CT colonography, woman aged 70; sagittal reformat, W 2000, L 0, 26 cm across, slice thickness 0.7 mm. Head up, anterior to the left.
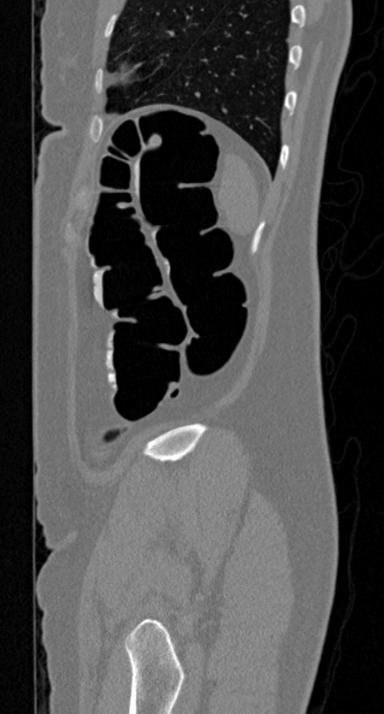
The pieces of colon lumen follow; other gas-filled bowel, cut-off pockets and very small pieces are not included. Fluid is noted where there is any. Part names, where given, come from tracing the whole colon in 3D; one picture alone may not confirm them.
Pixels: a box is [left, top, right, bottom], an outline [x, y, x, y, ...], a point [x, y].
Patient prone (face down): fluid settles along the anterior wall.
The plane lies 10 cm left of the midline. 4 separate pieces of colon lumen.
| Part | Place | Width | Content |
| --- | --- | --- | --- |
| transverse colon | outline [102, 193, 129, 194, 130, 201, 115, 206, 133, 208, 129, 217, 139, 225, 161, 278, 145, 298, 167, 297, 186, 328, 179, 343, 156, 343, 178, 353, 179, 376, 167, 383, 153, 410, 136, 419, 117, 410, 119, 389, 108, 379, 116, 370, 108, 366, 107, 355, 114, 325, 138, 320, 115, 317, 118, 307, 107, 308, 95, 298, 94, 273, 112, 266, 97, 265, 85, 245] | 3.8 cm | 5% of it is fluid, contrast-tagged, about 520 HU, up to 8 mm deep, fluid at [94, 270, 105, 306], [107, 332, 114, 369] and [108, 372, 117, 388] |
| transverse colon near the splenic flexure | [100, 157, 129, 188] | 1.8 cm | gas |
| splenic flexure running into the transverse colon | outline [127, 120, 131, 120, 134, 124, 140, 146, 139, 150, 132, 156, 117, 147, 112, 140, 115, 131] | 1.6 cm | gas |
| descending colon running into the splenic flexure | outline [164, 111, 200, 120, 204, 128, 198, 133, 212, 136, 217, 146, 210, 180, 180, 181, 176, 187, 203, 187, 210, 191, 215, 222, 198, 234, 222, 230, 232, 248, 228, 265, 211, 275, 231, 273, 239, 279, 245, 295, 240, 305, 246, 309, 246, 316, 239, 340, 227, 360, 208, 373, 190, 369, 186, 349, 192, 338, 200, 335, 190, 323, 188, 306, 173, 286, 165, 264, 169, 260, 158, 246, 156, 236, 161, 225, 148, 221, 140, 194, 136, 193, 137, 161, 163, 141, 155, 131, 144, 141, 139, 120] | 3.6 cm | a little fluid, tagged (460 HU), up to 4 mm deep, fluid at [135, 160, 140, 193] |